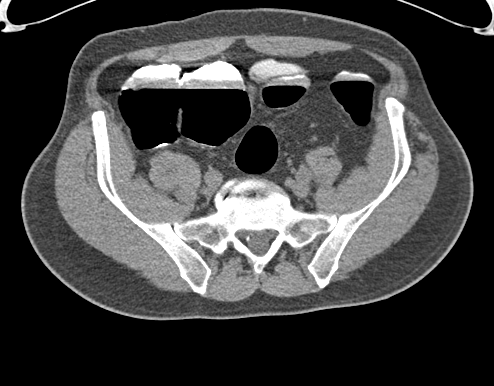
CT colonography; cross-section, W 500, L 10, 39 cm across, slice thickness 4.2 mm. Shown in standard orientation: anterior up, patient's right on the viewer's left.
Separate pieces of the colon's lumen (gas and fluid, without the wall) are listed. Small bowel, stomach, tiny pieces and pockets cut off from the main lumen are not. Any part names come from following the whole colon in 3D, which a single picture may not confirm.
Pixels: a box is [left, top, right, bottom], an outline [x, y, x, y, ...], a point [x, y].
The fluid lies against the front wall of the bowel, so the patient is prone.
Height: about 5 cm below the top of the iliac crests. 4 separate pieces of colon lumen.
1. Cecum near the ascending colon, on the patient's right: [120, 62, 249, 147]; 4.7 cm wide; fluid fills about 30%, tagged (550 HU), up to 24 mm deep, fluid at [122, 62, 243, 92].
2. Rectosigmoid region, near the midline: [236, 127, 276, 172]; 2.8 cm wide; gas only.
3. Sigmoid colon, on the patient's left: [264, 74, 307, 106]; 2.2 cm wide; fluid fills about 40%, about 110 HU, up to 13 mm deep, fluid at [269, 74, 307, 89].
4. Sigmoid colon, on the patient's left: [332, 72, 371, 123]; 2.7 cm wide; 20% of it is fluid, near 140 HU, up to 9 mm deep, fluid at [336, 72, 369, 82].
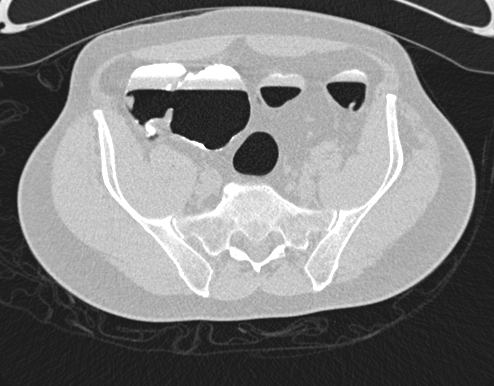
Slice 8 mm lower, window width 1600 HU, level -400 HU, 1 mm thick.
4 separate pieces of colon lumen.
1. Cecum, on the patient's right: [126, 62, 249, 148]; 5.7 cm wide; 35% of it is fluid, tagged (540 HU), up to 24 mm deep, fluid at [126, 62, 244, 92].
2. Rectosigmoid region, near the midline: [233, 132, 277, 174]; 2.9 cm wide; filled with gas.
3. Sigmoid colon, on the patient's left: [261, 73, 301, 106]; 2.4 cm wide; 45% of it is fluid, about 110 HU, up to 12 mm deep, fluid at [261, 73, 301, 87].
4. Sigmoid colon, on the patient's left: [327, 70, 365, 109]; 2.4 cm wide; 35% of it is fluid, near 190 HU, up to 10 mm deep, fluid at [332, 70, 365, 82].
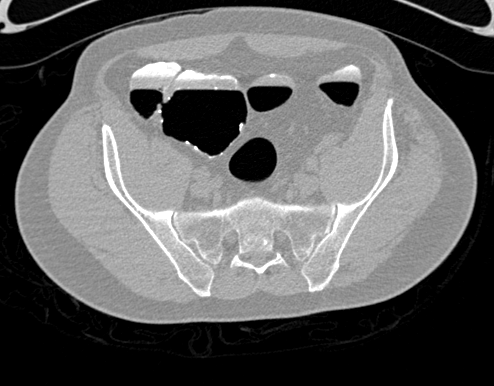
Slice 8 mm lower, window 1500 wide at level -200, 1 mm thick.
4 separate pieces of colon lumen.
1. Cecum, on the patient's right: outline [159, 61, 203, 74, 224, 73, 237, 80, 236, 90, 245, 103, 244, 122, 239, 122, 237, 135, 218, 153, 209, 154, 187, 139, 164, 132, 162, 104, 171, 99, 175, 90, 156, 89, 161, 101, 147, 117, 131, 102, 132, 75]; 5.5 cm wide; fluid fills about 30%, tagged bright, near 480 HU, up to 23 mm deep, fluid at [130, 61, 239, 90].
2. Rectosigmoid region, near the midline: [229, 138, 275, 180]; 3.0 cm wide; no fluid.
3. Sigmoid colon, near the midline: [247, 74, 291, 111]; 2.6 cm wide; fluid fills about 35%, near 110 HU, up to 10 mm deep, fluid at [253, 74, 291, 86].
4. Sigmoid colon, on the patient's left: [320, 66, 359, 105]; 2.5 cm wide; 45% of it is fluid, tagged (240 HU), up to 13 mm deep, fluid at [321, 66, 359, 82].